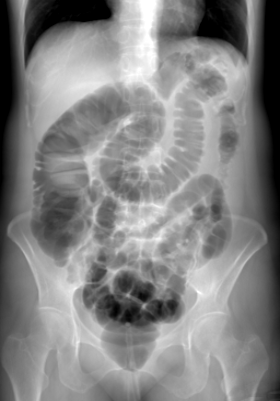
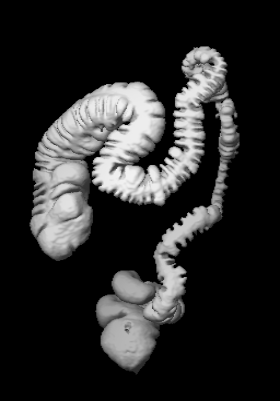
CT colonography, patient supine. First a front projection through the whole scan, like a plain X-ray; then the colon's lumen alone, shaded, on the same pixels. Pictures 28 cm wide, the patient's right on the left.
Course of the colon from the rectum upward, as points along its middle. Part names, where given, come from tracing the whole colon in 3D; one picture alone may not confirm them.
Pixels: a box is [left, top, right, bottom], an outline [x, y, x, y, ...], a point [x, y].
Rectum: [130, 364] to [143, 335] to [124, 313] to [110, 314].
Rectosigmoid region: [110, 314] to [136, 312] to [136, 291].
Sigmoid colon: [136, 291] to [122, 280] to [147, 293] to [169, 295] to [170, 316] to [157, 316] to [175, 291] to [163, 262] to [167, 247].
Junction of the sigmoid and descending colon: [167, 247] to [196, 222] to [216, 215] to [216, 201].
Descending colon: [216, 201] to [224, 163] to [230, 138] to [229, 107] to [217, 92] to [192, 76].
Left colic (splenic) flexure: [192, 76] to [203, 55] to [214, 81] to [200, 92].
Transverse colon: [200, 92] to [190, 124] to [188, 160] to [158, 187] to [122, 183] to [119, 152] to [145, 124] to [131, 103].
Right colic (hepatic) flexure: [131, 103] to [95, 112] to [69, 134].
Ascending colon: [69, 134] to [60, 146].
Cecum-ascending junction: [60, 146] to [55, 183].
Cecum: [55, 183] to [62, 216] to [65, 225].
Centerline length 134 cm. Gas 900 mL, fluid 60 mL. Most fluid lies in the cecum-ascending junction (20 mL). Widest in the cecum, 4.4 cm. Above the iliac crests, the splenic flexure rises 15 cm and the hepatic flexure 9 cm.